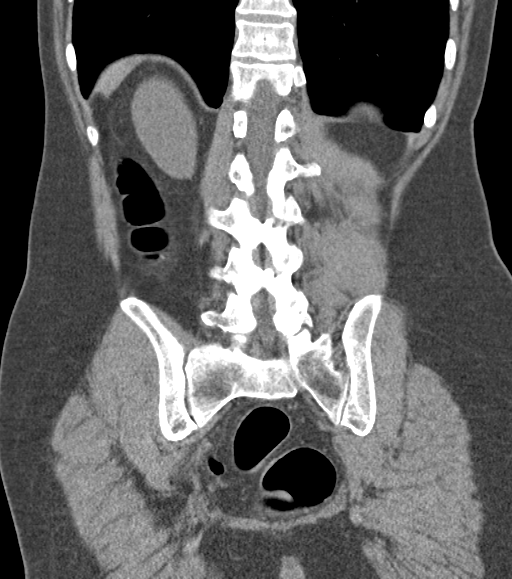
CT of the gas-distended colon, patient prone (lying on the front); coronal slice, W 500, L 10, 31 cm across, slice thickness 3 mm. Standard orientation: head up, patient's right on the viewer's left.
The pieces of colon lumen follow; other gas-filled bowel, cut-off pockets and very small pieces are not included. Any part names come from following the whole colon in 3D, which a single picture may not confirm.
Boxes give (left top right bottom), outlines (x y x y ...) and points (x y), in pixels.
The open lumen of the colon shows in 4 places.
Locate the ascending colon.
On the patient's right, outline (127 163 140 169 156 194 160 204 160 216 156 220 141 222 140 224 134 224 129 220 125 201 126 198 133 196 136 192 134 189 133 191 123 192 119 185 119 179 123 168 127 167), 1.9 cm wide, filled with gas; on the patient's right, (134 228 162 248), 1.2 cm wide, gas-filled, no fluid.
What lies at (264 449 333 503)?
Rectum, 2.9 cm wide, filled with gas.
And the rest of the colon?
Upper rectum or lowest sigmoid colon, near the midline, outline (260 408 280 412 285 416 288 427 282 438 260 459 252 465 244 466 237 460 236 439 244 421), 2.3 cm wide, gas-filled, no fluid.